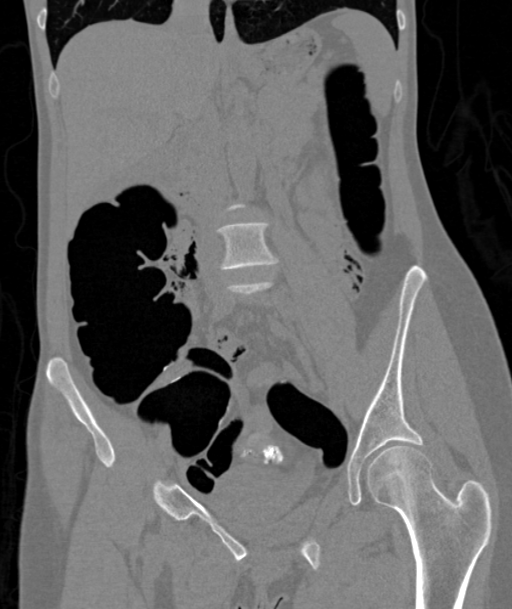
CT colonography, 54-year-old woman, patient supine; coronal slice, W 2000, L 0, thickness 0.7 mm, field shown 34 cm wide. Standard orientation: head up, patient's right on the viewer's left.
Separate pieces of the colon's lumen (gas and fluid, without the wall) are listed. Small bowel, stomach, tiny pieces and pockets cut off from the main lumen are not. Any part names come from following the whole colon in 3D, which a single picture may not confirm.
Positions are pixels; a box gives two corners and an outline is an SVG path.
Colon lumen: 5 pieces.
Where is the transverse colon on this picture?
Near the midline, x1=241 y1=433 x2=285 y2=468, 1.9 cm wide, filled with fluid, near 180 HU.
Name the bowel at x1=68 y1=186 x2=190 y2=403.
Stretch from the right colic (hepatic) flexure to the upper cecum or lowest ascending colon, 5.8 cm wide, filled with gas.
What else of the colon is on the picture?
Cecum, on the patient's right, outline M192 372L216 377L227 385L229 396L208 443L196 454L186 456L173 445L171 425L156 418L152 422L145 420L138 414V408L147 395L174 383L173 378L178 380Z, 3.9 cm wide, filled with gas.
Sigmoid colon, on the patient's left, outline M276 384L292 385L309 399L327 408L342 425L346 446L339 465L327 466L320 446L317 448L306 444L276 420L267 401L270 389Z, 2.7 cm wide, gas-filled, no fluid.
Descending colon near the left colic (splenic) flexure, on the patient's left, outline M342 66H354L362 74L363 97L375 123L370 136L376 143L375 156L358 164L374 165L379 171L383 223L373 252L361 248L349 228L341 202V177L329 124L326 80Z, 2.9 cm wide, filled with gas.